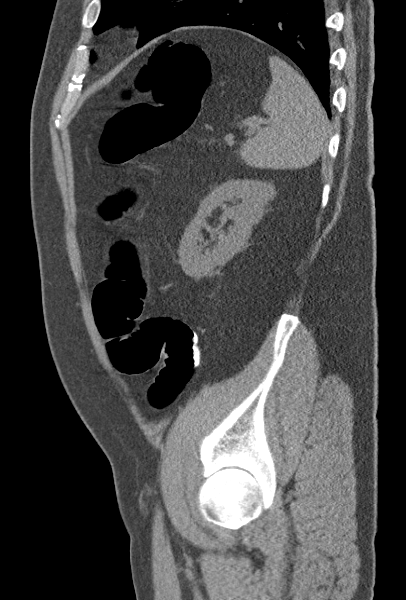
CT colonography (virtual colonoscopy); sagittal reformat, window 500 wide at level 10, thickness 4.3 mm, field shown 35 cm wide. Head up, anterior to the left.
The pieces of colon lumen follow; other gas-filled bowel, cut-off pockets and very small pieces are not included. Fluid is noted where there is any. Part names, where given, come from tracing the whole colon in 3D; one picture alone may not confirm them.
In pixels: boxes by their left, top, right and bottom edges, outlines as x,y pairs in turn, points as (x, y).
The fluid lies against the posterior wall of the bowel, so the patient is supine.
The plane lies 10 cm left of the midline. Colon lumen: 5 pieces.
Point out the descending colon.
Descending colon near the sigmoid colon, outline (122,246,131,253,137,276,142,282,143,294,137,296,142,304,137,316,125,316,124,319,131,322,128,331,105,337,96,322,93,296,95,288,107,280,131,280,108,276,110,266,116,263,114,252), 3.4 cm wide; descending colon running into the splenic flexure, outline (167,42,167,50,178,44,197,48,207,61,208,82,196,114,174,137,155,142,125,160,111,161,102,154,101,140,115,116,136,105,168,105,157,101,155,76,149,62), 4.6 cm wide; (l=105, t=199, r=123, b=214), 1.0 cm wide.
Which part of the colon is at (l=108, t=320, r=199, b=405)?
Sigmoid colon near the descending colon, 2.8 cm wide, fluid fills about 5%, tagged bright, near 320 HU, up to 9 mm deep, fluid at (l=190, t=334, r=199, b=364).
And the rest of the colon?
Splenic flexure running into the transverse colon, (l=139, t=69, r=147, b=88), 0.8 cm wide.